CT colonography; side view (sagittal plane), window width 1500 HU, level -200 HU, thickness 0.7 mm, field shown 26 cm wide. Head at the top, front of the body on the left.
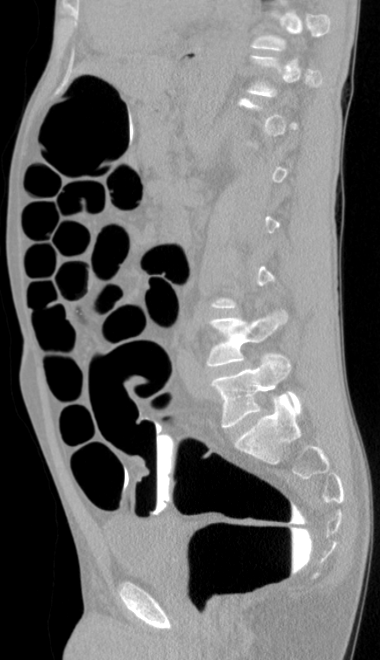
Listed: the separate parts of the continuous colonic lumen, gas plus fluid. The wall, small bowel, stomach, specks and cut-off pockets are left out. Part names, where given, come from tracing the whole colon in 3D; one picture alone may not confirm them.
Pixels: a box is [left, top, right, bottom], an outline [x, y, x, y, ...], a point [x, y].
The fluid lies against the back wall of the bowel, so the patient is supine.
The plane lies 2 cm left of the midline. The open lumen of the colon shows in 6 places.
Transverse colon at [39, 76, 133, 176]: 4.9 cm wide, under 5% fluid, tagged bright, near 510 HU, up to 4 mm deep, fluid at [128, 124, 133, 139]. Sigmoid colon at [71, 442, 123, 509]: 3.1 cm wide, gas-filled; some tagged residue lies along the wall. Sigmoid colon at outline [138, 341, 158, 345, 170, 365, 161, 388, 148, 396, 136, 392, 137, 386, 150, 382, 146, 377, 133, 373, 122, 381, 137, 410, 134, 423, 139, 425, 146, 420, 159, 425, 160, 434, 168, 436, 173, 444, 167, 467, 169, 499, 161, 512, 151, 513, 153, 510, 149, 509, 147, 515, 136, 512, 136, 489, 151, 470, 141, 455, 127, 453, 104, 437, 89, 388, 94, 358]: 2.8 cm wide, 15% of it is fluid, tagged bright, near 810 HU, up to 16 mm deep, fluid at [151, 424, 173, 513]. Sigmoid colon at [153, 394, 168, 406]: 0.7 cm wide, gas-filled, no fluid. Upper rectum or lowest sigmoid colon at outline [187, 440, 200, 442, 207, 449, 201, 459, 218, 455, 277, 490, 298, 508, 303, 522, 234, 517, 216, 510, 182, 513, 175, 501, 175, 475, 179, 448]: 3.5 cm wide, 5% of it is fluid, tagged bright, near 610 HU, up to 10 mm deep, fluid at [289, 502, 303, 522]. Rectum at [189, 523, 312, 609]: 4.7 cm wide, fluid fills about 10%, contrast-tagged, about 690 HU, up to 17 mm deep, fluid at [288, 528, 312, 575].